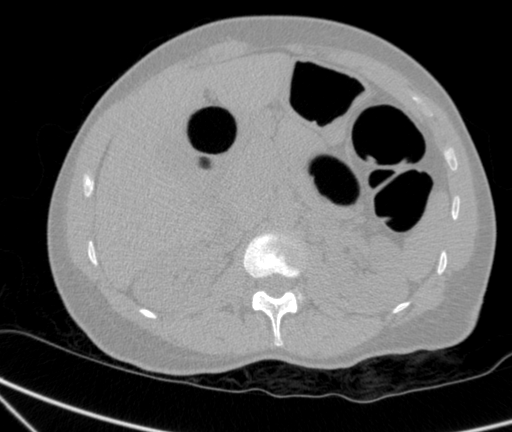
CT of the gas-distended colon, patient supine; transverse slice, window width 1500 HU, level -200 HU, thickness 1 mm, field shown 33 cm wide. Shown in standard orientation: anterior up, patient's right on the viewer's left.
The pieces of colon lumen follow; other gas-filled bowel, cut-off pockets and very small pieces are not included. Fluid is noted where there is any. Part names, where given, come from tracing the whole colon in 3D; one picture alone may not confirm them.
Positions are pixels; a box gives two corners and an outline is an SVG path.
Level: about 9 cm above the iliac crests. Colon lumen: 5 pieces.
| Part | Side | Place | Width |
| --- | --- | --- | --- |
| transverse colon running into the right colic (hepatic) flexure | on the patient's right | x1=189 y1=107 x2=235 y2=152 | 2.9 cm |
| sigmoid colon | on the patient's left | x1=311 y1=157 x2=357 y2=203 | 2.2 cm |
| splenic flexure running into the transverse colon | on the patient's left | x1=353 y1=106 x2=424 y2=163 | 3.4 cm |
| splenic flexure | on the patient's left | x1=370 y1=170 x2=392 y2=186 | 0.8 cm |
| descending colon near the splenic flexure | on the patient's left | x1=375 y1=170 x2=431 y2=230 | 2.7 cm |